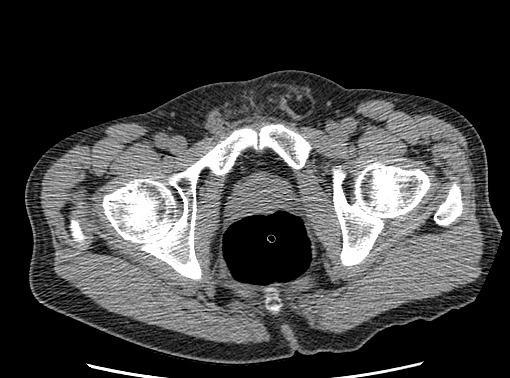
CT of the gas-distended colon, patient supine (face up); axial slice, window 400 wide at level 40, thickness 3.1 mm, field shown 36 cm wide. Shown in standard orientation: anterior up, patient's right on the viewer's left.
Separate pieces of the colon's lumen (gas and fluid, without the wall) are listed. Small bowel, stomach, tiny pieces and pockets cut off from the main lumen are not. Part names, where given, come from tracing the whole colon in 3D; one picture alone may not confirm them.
Boxes give (left top right bottom), outlines (x y x y ...) and points (x y), in pixels.
Level: about 16 cm below the top of the iliac crests. The open lumen of the colon shows in one place.
Rectum, near the midline, at (224 212 308 282): 4.4 cm wide, no fluid.
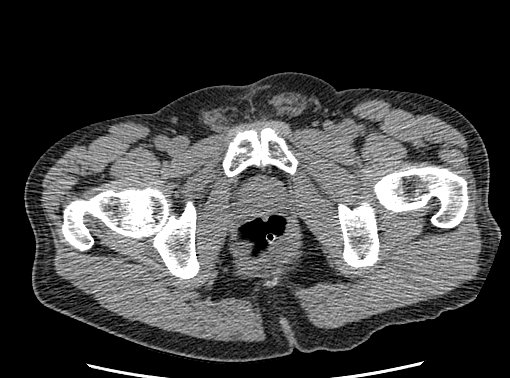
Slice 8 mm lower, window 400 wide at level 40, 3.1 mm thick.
The open lumen of the colon shows in one place.
Rectum, near the midline, at outline (272 217 277 217 275 218 282 220 280 221 283 222 281 228 279 229 280 230 278 230 275 227 268 227 261 234 261 240 259 240 253 234 249 234 244 229 244 226 253 223 257 220 261 221 263 224 266 224): 1.0 cm wide, gas-filled, no fluid.